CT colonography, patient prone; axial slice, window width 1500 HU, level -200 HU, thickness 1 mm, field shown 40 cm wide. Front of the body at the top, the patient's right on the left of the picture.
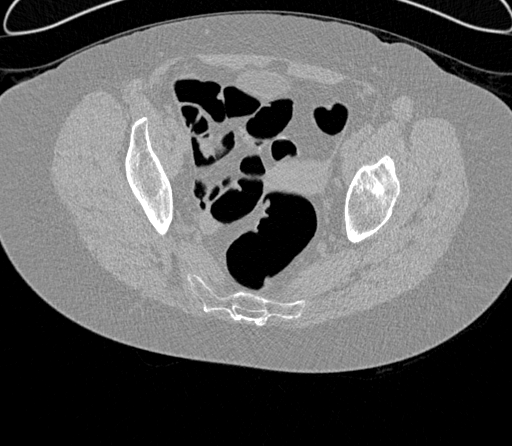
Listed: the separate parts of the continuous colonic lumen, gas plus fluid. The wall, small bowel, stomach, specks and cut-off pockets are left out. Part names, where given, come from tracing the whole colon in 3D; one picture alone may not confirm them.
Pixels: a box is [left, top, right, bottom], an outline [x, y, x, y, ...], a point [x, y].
Height: about 11 cm below the iliac crests. The open lumen of the colon shows in 3 places.
1. Colon, near the midline: outline [271, 193, 305, 199, 313, 208, 316, 225, 305, 246, 283, 268, 271, 276, 267, 274, 260, 287, 252, 288, 230, 273, 227, 251, 243, 234, 259, 231, 260, 220, 269, 216, 266, 210, 271, 201, 268, 197, 264, 199]; 3.8 cm wide; gas only.
2. Colon, on the patient's left: [272, 141, 295, 159]; 1.2 cm wide; gas only.
3. Colon, on the patient's left: [314, 104, 346, 134]; 1.8 cm wide; gas only.